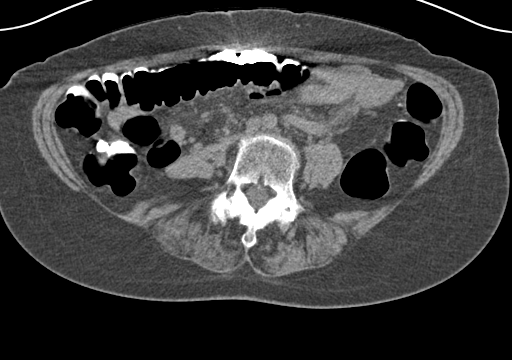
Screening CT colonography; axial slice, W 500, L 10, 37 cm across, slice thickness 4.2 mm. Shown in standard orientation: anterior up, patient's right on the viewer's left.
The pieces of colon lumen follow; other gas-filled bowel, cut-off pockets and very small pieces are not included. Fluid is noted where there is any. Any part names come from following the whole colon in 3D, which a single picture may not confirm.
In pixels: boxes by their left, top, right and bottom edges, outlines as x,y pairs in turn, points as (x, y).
Patient prone (lying on the front): fluid settles along the front wall.
Level: at the top of the iliac crests. Colon lumen: 8 pieces.
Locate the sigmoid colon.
On the patient's left, (l=408, t=84, r=440, b=116), 1.9 cm wide.
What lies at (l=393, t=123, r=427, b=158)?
Junction of the sigmoid and descending colon, 2.1 cm wide.
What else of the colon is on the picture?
Transverse colon, on the patient's right, outline (77,85,83,85,87,88,87,99,79,103,92,112,91,121,97,124,97,128,88,135,83,133,76,125,64,126,60,124,56,118,58,108,67,101,72,89), 1.7 cm wide, about 20% fluid, tagged bright, near 280 HU, up to 13 mm deep, fluid at (l=71, t=85, r=88, b=102).
Transverse colon, on the patient's right, (l=88, t=76, r=104, b=99), 0.8 cm wide, about 25% fluid, tagged bright, near 560 HU, up to 4 mm deep, fluid at (l=90, t=76, r=102, b=81).
Ascending colon, on the patient's right, outline (120,143,127,145,134,156,134,163,127,170,127,174,134,181,134,185,128,192,119,194,113,190,112,185,109,182,104,181,96,184,94,183,93,178,96,175,102,175,109,162,112,164,116,162,120,156,120,154,117,153,117,146), 1.6 cm wide, about 15% fluid, tagged bright, near 670 HU, up to 9 mm deep, fluid at (l=117, t=143, r=132, b=155).
Transverse colon, on the patient's right, (l=105, t=73, r=118, b=102), 0.8 cm wide, 35% of it is fluid, contrast-tagged, about 750 HU, up to 8 mm deep, fluid at (l=105, t=73, r=116, b=83).
Transverse colon, on the patient's right, outline (226,50,236,57,243,51,270,54,276,63,274,72,280,77,284,74,283,62,294,61,299,66,298,79,285,82,274,77,265,84,252,78,245,83,237,76,232,84,208,88,204,93,197,87,189,98,180,93,178,100,171,104,163,98,151,108,143,108,138,100,129,102,125,76,133,81,138,72,159,74,180,65,195,65), 2.3 cm wide, fluid fills about 15%, contrast-tagged, about 2210 HU, up to 12 mm deep, fluid at (l=199, t=50, r=276, b=66) and (l=283, t=60, r=297, b=66).
Descending colon, on the patient's left, (l=342, t=150, r=387, b=197), 2.8 cm wide.